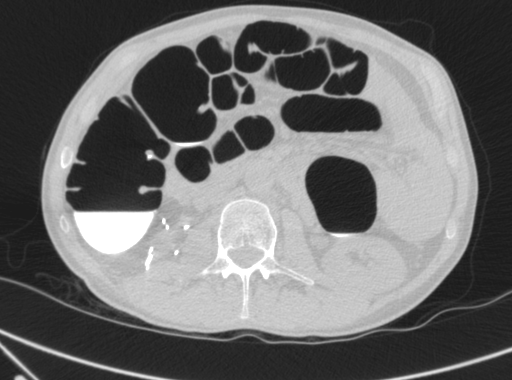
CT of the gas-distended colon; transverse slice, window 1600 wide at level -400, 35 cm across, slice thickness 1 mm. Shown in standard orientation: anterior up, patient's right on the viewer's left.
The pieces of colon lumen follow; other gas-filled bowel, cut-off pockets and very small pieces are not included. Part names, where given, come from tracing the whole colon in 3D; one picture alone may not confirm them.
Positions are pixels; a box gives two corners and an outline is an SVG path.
Patient supine (face up): fluid settles along the back wall.
Height: about 8 cm above the iliac crests. Colon lumen: 3 pieces.
| Part | Side | Place | Width | Content |
| --- | --- | --- | --- | --- |
| hepatic flexure | on the patient's right | x1=67 y1=98 x2=168 y2=253 | 4.8 cm | about 25% fluid, contrast-tagged, about 780 HU, up to 31 mm deep, fluid at x1=75 y1=208 x2=155 y2=253 |
| transverse colon | on the patient's right | x1=133 y1=46 x2=215 y2=145 | 4.6 cm | a little fluid, tagged (440 HU), up to 3 mm deep, fluid at x1=180 y1=141 x2=195 y2=145 |
| descending colon | on the patient's left | x1=306 y1=157 x2=375 y2=238 | 4.3 cm | fluid fills about 5%, about 140 HU, up to 5 mm deep, fluid at x1=330 y1=231 x2=361 y2=238 |